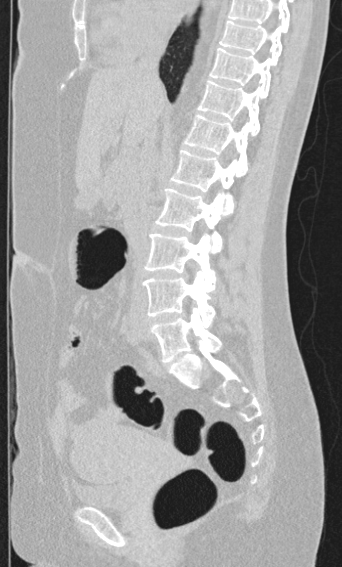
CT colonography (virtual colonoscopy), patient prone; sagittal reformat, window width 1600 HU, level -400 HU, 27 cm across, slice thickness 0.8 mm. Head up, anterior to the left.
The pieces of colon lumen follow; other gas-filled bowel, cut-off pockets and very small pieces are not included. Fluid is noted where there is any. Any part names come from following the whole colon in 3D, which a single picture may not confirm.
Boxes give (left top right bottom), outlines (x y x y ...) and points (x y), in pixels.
The plane lies 1 cm right of the midline. Colon lumen: 5 pieces.
1. Transverse colon: (70 228 126 288); 3.7 cm wide; almost all gas.
2. Sigmoid colon: outline (123 366 131 367 135 375 143 381 142 385 136 385 133 388 135 394 141 394 146 390 150 393 153 392 148 399 150 403 156 398 159 399 162 405 162 415 156 428 155 423 147 426 130 418 123 407 116 402 114 377 115 373); 2.0 cm wide.
3. Rectum: (154 470 216 528); 3.6 cm wide.
4. Sigmoid colon: (174 409 203 454); 1.9 cm wide.
5. Rectosigmoid region: (207 422 244 481); 2.5 cm wide.